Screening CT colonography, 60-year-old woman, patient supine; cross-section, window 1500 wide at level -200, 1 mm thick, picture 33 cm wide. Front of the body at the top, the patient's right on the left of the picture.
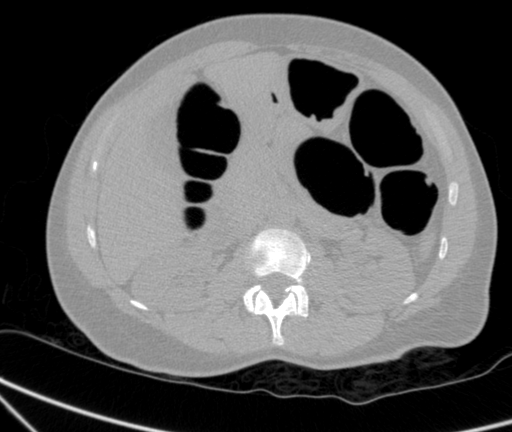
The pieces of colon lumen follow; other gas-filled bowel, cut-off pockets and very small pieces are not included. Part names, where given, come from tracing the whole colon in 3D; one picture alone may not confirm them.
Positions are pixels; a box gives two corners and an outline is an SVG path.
Level: about 8 cm above the iliac crests. 6 separate pieces of colon lumen.
1. Transverse colon running into the right colic (hepatic) flexure, on the patient's right: x1=178 y1=85 x2=239 y2=178; 3.0 cm wide; filled with gas.
2. Right colic (hepatic) flexure, on the patient's right: x1=185 y1=181 x2=210 y2=201; 1.2 cm wide; gas only.
3. Right colic (hepatic) flexure, on the patient's right: x1=187 y1=208 x2=203 y2=227; 1.0 cm wide; gas-filled, no fluid.
4. Sigmoid colon, on the patient's left: x1=295 y1=138 x2=373 y2=215; 3.6 cm wide; gas-filled, no fluid.
5. Left colic (splenic) flexure running into the transverse colon, on the patient's left: x1=350 y1=90 x2=421 y2=166; 3.9 cm wide; no fluid.
6. Descending colon near the left colic (splenic) flexure, on the patient's left: x1=381 y1=171 x2=436 y2=234; 3.2 cm wide; gas only.
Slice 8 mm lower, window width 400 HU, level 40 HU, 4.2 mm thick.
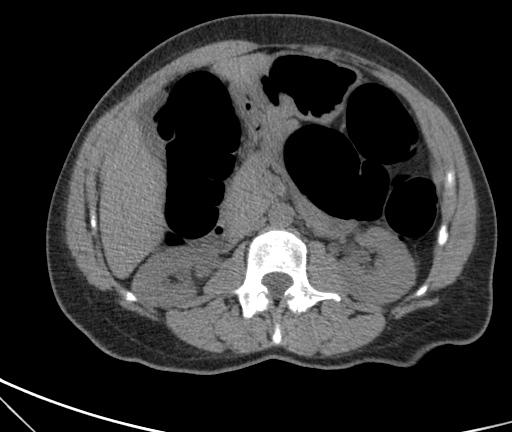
The open lumen of the colon shows in 4 places.
1. Transverse colon running into the right colic (hepatic) flexure, on the patient's right: x1=159 y1=73 x2=238 y2=236; 3.8 cm wide; no fluid.
2. Sigmoid colon, on the patient's left: x1=286 y1=128 x2=385 y2=218; 4.2 cm wide; gas only.
3. Left colic (splenic) flexure running into the transverse colon, on the patient's left: x1=348 y1=85 x2=415 y2=161; 3.7 cm wide; no fluid.
4. Descending colon near the left colic (splenic) flexure, on the patient's left: x1=387 y1=180 x2=435 y2=235; 2.9 cm wide; filled with gas.
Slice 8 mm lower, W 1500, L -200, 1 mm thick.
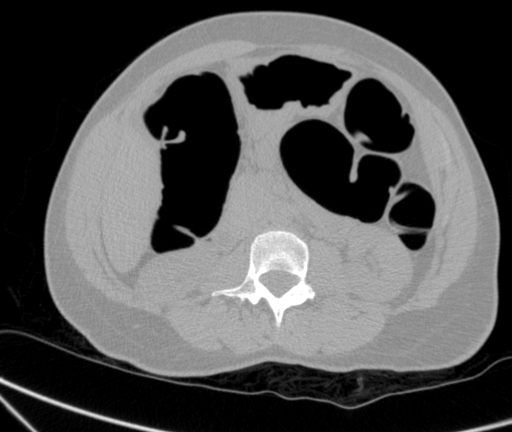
Colon lumen: 5 pieces.
1. Transverse colon running into the right colic (hepatic) flexure, on the patient's right: x1=145 y1=73 x2=239 y2=251; 4.2 cm wide; gas only.
2. Sigmoid colon, on the patient's left: outline M310 120L330 125L351 146L350 183L358 179L359 163L367 155L395 163L399 176L387 188L388 197L378 219L362 221L330 210L290 176L281 156L282 140L289 130Z; 4.2 cm wide; gas only.
3. Transverse colon near the left colic (splenic) flexure, on the patient's left: x1=345 y1=79 x2=413 y2=152; 3.1 cm wide; gas-filled, no fluid.
4. Descending colon near the left colic (splenic) flexure, on the patient's left: x1=390 y1=184 x2=433 y2=227; 2.1 cm wide; filled with gas.
5. Descending colon, on the patient's left: x1=400 y1=234 x2=425 y2=248; 1.0 cm wide; gas only.